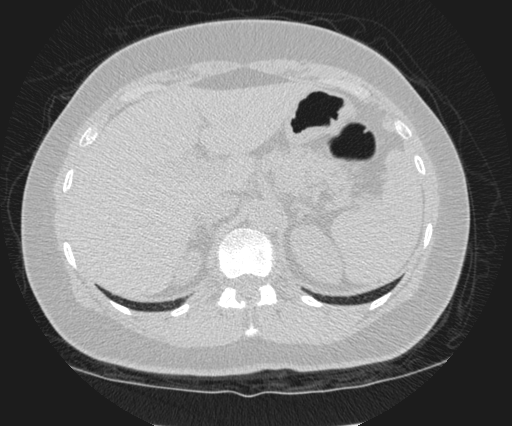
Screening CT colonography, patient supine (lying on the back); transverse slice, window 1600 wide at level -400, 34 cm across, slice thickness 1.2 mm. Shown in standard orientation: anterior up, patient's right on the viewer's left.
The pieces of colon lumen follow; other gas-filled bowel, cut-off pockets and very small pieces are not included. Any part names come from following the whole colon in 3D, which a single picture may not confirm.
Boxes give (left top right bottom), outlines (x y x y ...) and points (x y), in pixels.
Level: about 12 cm above the top of the iliac crests. The open lumen of the colon shows in one place.
| Part | Side | Place | Width | Content |
| --- | --- | --- | --- | --- |
| splenic flexure | on the patient's left | (331 124 374 158) | 1.9 cm | no fluid |
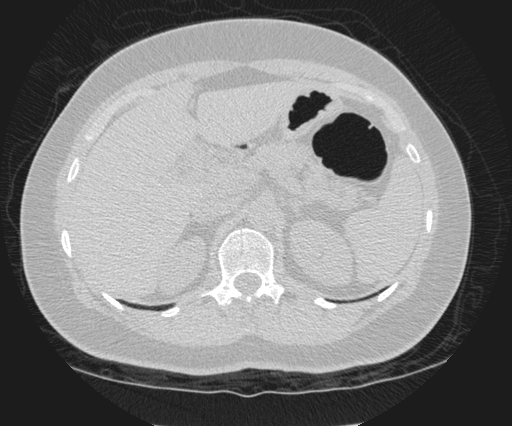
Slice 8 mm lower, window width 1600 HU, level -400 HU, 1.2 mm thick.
Colon lumen: one piece.
| Part | Side | Place | Width | Content |
| --- | --- | --- | --- | --- |
| splenic flexure | on the patient's left | (313 113 386 179) | 3.6 cm | no fluid |
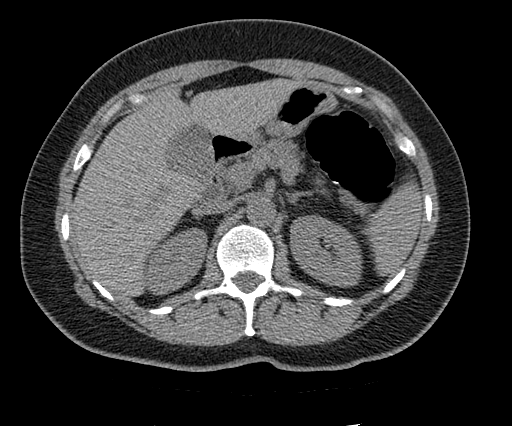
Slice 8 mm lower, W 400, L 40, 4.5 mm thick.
Colon lumen: one piece.
| Part | Side | Place | Width | Content |
| --- | --- | --- | --- | --- |
| splenic flexure | on the patient's left | (308 112 393 196) | 4.0 cm | gas only |